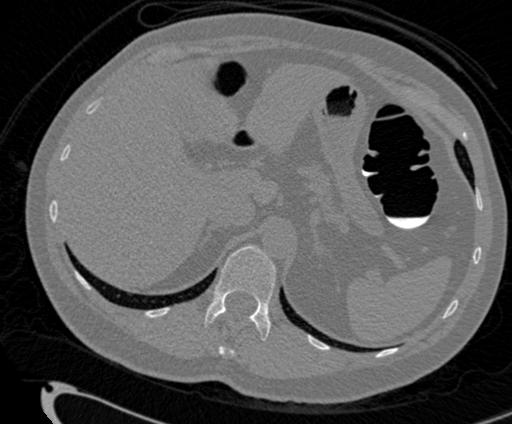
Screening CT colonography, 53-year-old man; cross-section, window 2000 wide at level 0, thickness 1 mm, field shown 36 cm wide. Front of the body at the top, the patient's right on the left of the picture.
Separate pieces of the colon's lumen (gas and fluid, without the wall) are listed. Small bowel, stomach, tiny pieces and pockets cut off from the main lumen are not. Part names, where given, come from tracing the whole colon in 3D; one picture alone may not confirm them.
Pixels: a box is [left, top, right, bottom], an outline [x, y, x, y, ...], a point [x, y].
The fluid lies against the back wall of the bowel, so the patient is supine (lying on the back).
Level: about 14 cm above the top of the iliac crests. The open lumen of the colon shows in 3 places.
Hepatic flexure, near the midline, at [215, 62, 244, 95]: 1.8 cm wide, no fluid. Left colic (splenic) flexure, on the patient's left, at [363, 115, 437, 228]: 3.5 cm wide, 5% of it is fluid, tagged (1100 HU), up to 10 mm deep, fluid at [388, 215, 427, 228]. Transverse colon near the left colic (splenic) flexure, on the patient's left, at [377, 105, 403, 117]: 0.7 cm wide, gas only.
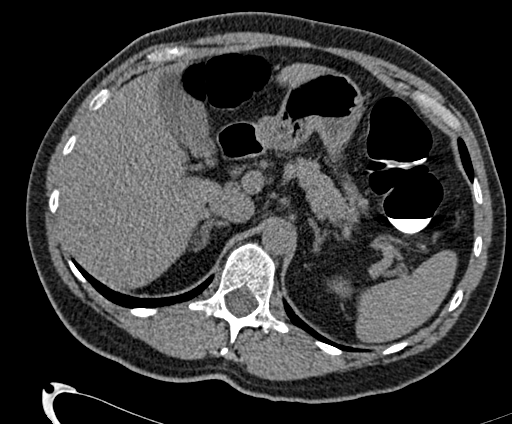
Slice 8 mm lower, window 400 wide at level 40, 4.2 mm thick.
The open lumen of the colon shows in 5 places.
Hepatic flexure, on the patient's right, at [187, 66, 203, 95]: 1.1 cm wide, no fluid. Hepatic flexure, near the midline, at [207, 55, 251, 106]: 2.9 cm wide, gas-filled, no fluid. Transverse colon running into the hepatic flexure, near the midline, at outline [248, 58, 255, 58, 259, 60, 263, 63, 265, 67, 266, 76, 261, 84, 257, 87, 254, 83, 251, 74, 251, 69, 247, 59]: 1.1 cm wide, filled with gas. Left colic (splenic) flexure running into the transverse colon, on the patient's left, at [368, 98, 430, 163]: 3.5 cm wide, under 5% fluid, contrast-tagged, about 500 HU, up to 5 mm deep, fluid at [413, 157, 424, 163]. Left colic (splenic) flexure, on the patient's left, at outline [420, 166, 425, 169, 425, 175, 429, 174, 434, 178, 431, 183, 440, 186, 441, 195, 426, 224, 416, 231, 407, 232, 399, 229, 389, 219, 385, 208, 386, 200, 394, 194, 399, 184, 393, 184, 380, 192, 374, 189, 371, 176, 394, 170, 408, 171]: 3.0 cm wide, fluid fills about 15%, tagged (1120 HU), up to 12 mm deep, fluid at [389, 216, 429, 232].
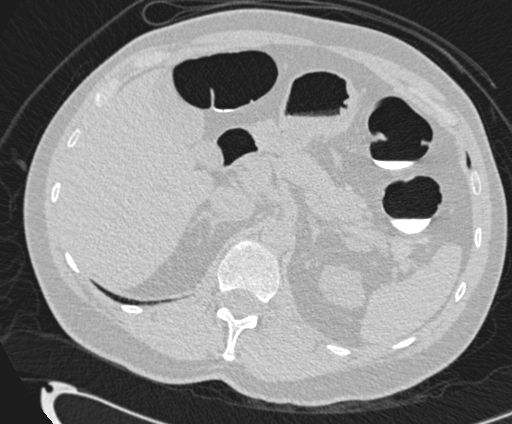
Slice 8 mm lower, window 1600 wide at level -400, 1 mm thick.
3 separate pieces of colon lumen.
Hepatic flexure, near the midline, at [173, 51, 277, 112]: 3.5 cm wide, a little fluid, tagged (360 HU), up to 3 mm deep, fluid at [215, 108, 234, 112]. Left colic (splenic) flexure running into the transverse colon, on the patient's left, at [369, 97, 431, 168]: 2.7 cm wide, about 10% fluid, tagged (1130 HU), up to 7 mm deep, fluid at [375, 159, 412, 168]. Descending colon near the left colic (splenic) flexure, on the patient's left, at [383, 177, 440, 233]: 3.2 cm wide, fluid fills about 20%, tagged bright, near 1060 HU, up to 13 mm deep, fluid at [390, 216, 429, 233].